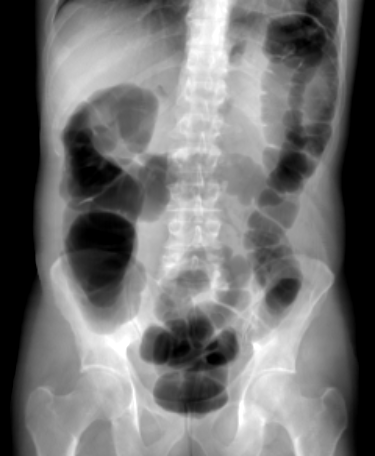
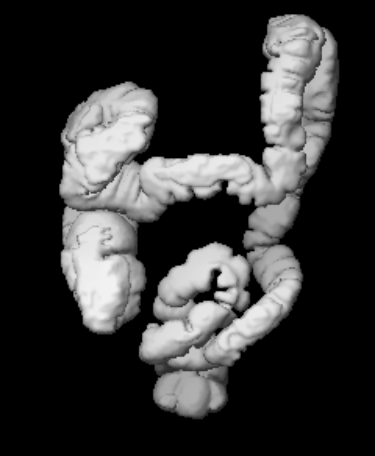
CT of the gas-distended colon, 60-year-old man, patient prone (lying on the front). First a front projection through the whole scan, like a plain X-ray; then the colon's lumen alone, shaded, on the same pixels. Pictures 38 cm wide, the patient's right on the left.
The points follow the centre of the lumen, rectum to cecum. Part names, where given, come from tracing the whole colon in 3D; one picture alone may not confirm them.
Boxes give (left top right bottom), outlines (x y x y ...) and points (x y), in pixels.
Rectum: (202 409), (201 383), (186 354), (184 344).
Upper rectum or lowest sigmoid colon: (184 344), (185 321), (173 294).
Sigmoid colon: (173 294), (201 270), (232 268), (226 305), (198 330), (162 339), (159 343), (195 357), (227 342), (220 353), (240 337), (268 313), (286 295).
Sigmoid-descending junction: (286 295), (289 284), (271 262), (263 247).
Descending colon: (263 247), (277 217), (289 185), (300 163), (315 141), (314 112), (319 79), (307 47).
Splenic flexure: (307 47), (290 35), (299 47).
Transverse colon: (299 47), (285 82), (282 121), (285 159), (270 190), (237 172), (199 178), (164 186), (138 200), (102 191), (82 173), (107 145), (134 125).
Hepatic flexure: (134 125), (110 110), (81 132).
Ascending colon: (81 132), (85 159), (107 188), (108 223), (99 253).
Cecum-ascending junction: (99 253), (97 265).
Cecum: (97 265), (110 297).
The colon measures 193 cm along its middle. Gas 2,430 mL, fluid 90 mL. The largest share of the fluid, 40 mL, is in the transverse colon. The lumen is widest in the cecum-ascending junction (5.3 cm). The splenic flexure is 22 cm and the hepatic flexure 14 cm above the iliac crests.